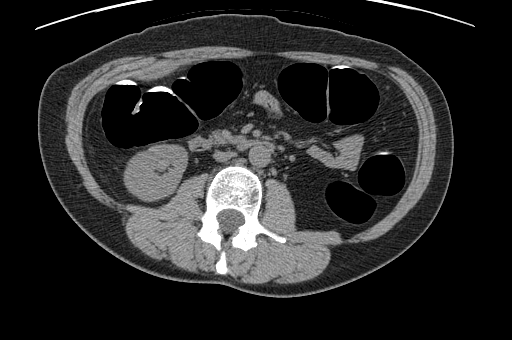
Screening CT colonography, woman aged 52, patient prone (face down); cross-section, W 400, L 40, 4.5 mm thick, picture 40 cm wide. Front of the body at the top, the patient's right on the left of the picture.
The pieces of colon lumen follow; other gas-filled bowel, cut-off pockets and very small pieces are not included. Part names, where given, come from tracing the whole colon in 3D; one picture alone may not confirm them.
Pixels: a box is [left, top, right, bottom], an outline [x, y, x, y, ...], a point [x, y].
Level: about 6 cm above the iliac crests. The open lumen of the colon shows in 6 places.
Right colic (hepatic) flexure, on the patient's right, at [103, 86, 196, 146]: 3.3 cm wide, a little fluid, tagged (1130 HU), up to 5 mm deep, fluid at [150, 87, 171, 93]. Transverse colon, near the midline, at [174, 63, 240, 118]: 3.5 cm wide, no fluid. Transverse colon, on the patient's left, at [279, 64, 326, 121]: 3.4 cm wide, gas-filled, no fluid. Descending colon, on the patient's left, at [328, 184, 373, 221]: 2.3 cm wide, filled with gas. Transverse colon, on the patient's left, at [330, 69, 377, 123]: 3.6 cm wide, gas-filled; some tagged residue lies along the wall. Transverse colon, on the patient's left, at [359, 156, 403, 193]: 2.9 cm wide, filled with gas.